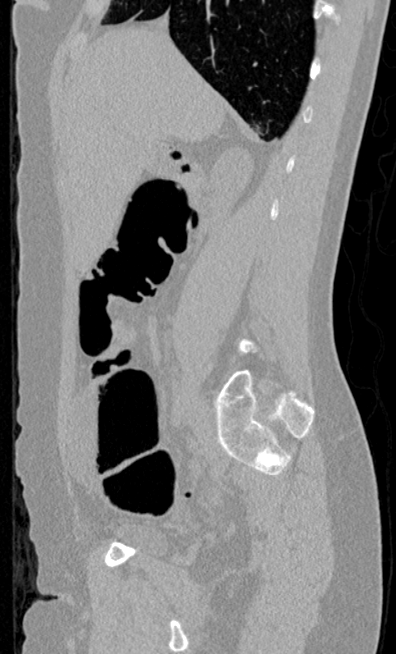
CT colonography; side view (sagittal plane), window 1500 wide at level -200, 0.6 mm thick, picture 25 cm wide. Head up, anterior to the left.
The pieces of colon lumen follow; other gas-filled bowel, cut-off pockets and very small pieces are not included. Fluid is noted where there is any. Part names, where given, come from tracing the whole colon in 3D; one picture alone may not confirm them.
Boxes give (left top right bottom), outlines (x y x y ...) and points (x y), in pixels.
The fluid lies against the anterior wall of the bowel, so the patient is prone (face down).
The plane lies 4 cm right of the midline. 3 separate pieces of colon lumen.
1. Upper cecum or lowest ascending colon: (65 370 157 479); 4.8 cm wide; fluid fills about 35%, untagged (10 HU), up to 26 mm deep, fluid at (65 384 105 479).
2. Transverse colon running into the hepatic flexure: outline (157 179 171 180 179 191 182 189 186 204 196 214 196 224 193 227 190 214 182 251 171 250 162 236 157 237 157 245 171 257 172 263 159 283 145 276 150 290 155 289 153 295 138 290 136 295 141 300 132 301 112 292 107 294 104 309 110 321 109 342 98 354 87 354 80 342 81 283 95 278 92 270 99 276 105 275 98 262 109 248 120 250 117 238 129 202 139 187); 3.4 cm wide.
3. Cecum: (103 451 173 515); 3.2 cm wide.